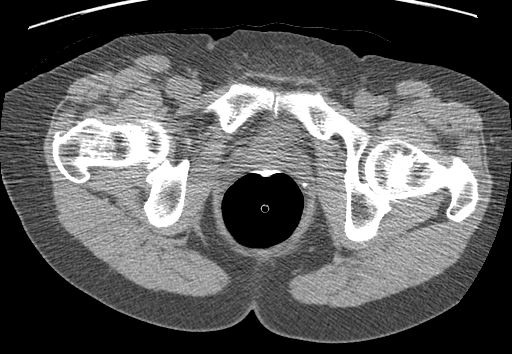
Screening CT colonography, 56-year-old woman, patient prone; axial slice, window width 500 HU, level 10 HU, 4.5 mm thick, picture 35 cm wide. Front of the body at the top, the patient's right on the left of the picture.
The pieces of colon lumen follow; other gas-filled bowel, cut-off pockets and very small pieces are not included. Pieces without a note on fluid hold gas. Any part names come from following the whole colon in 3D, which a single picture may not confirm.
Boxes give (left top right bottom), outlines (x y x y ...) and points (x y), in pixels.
The slice lies about 15 cm below the iliac crests. One piece of colon lumen.
1. Rectum, near the midline: (223 170 302 246); 4.9 cm wide; fluid fills about 5%, tagged (640 HU), up to 6 mm deep, fluid at (252 170 280 178).
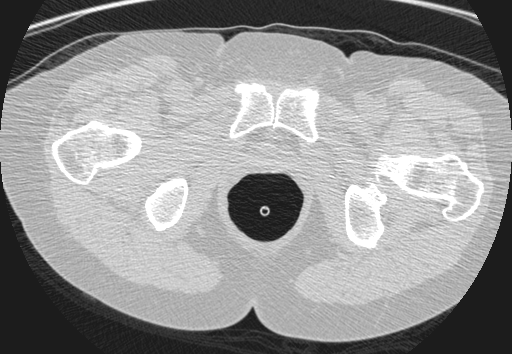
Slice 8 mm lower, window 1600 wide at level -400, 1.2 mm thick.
The open lumen of the colon shows in one place.
1. Rectum, near the midline: (228 169 302 240); 4.5 cm wide.
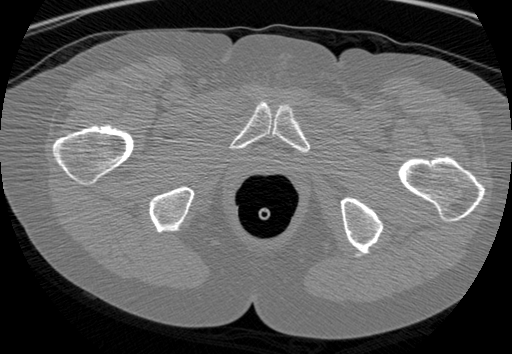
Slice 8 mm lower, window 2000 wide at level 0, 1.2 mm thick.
The open lumen of the colon shows in one place.
1. Rectum, near the midline: (236 175 297 237); 3.6 cm wide; gas, with bright residue at its wall.